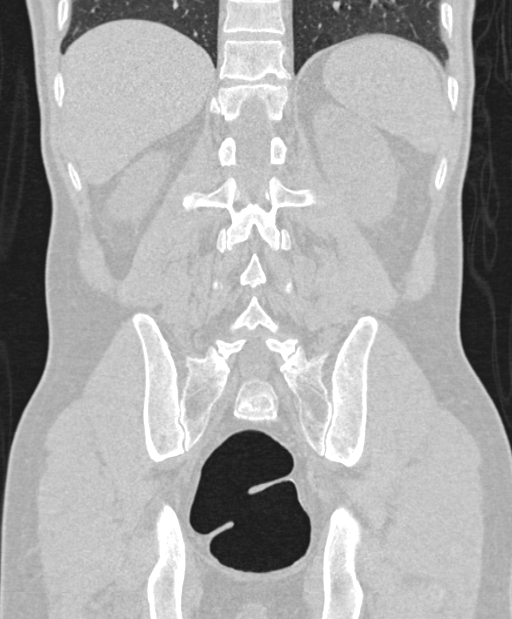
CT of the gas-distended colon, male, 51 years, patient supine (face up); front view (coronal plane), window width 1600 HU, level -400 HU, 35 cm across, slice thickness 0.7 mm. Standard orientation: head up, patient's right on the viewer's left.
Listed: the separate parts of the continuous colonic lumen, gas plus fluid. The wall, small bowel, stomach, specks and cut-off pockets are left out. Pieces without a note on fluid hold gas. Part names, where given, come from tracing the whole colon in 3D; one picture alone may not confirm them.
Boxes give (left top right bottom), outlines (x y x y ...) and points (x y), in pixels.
The open lumen of the colon shows in one place.
Rectum near the sigmoid colon, near the midline, at (190 431 309 571): 5.1 cm wide.